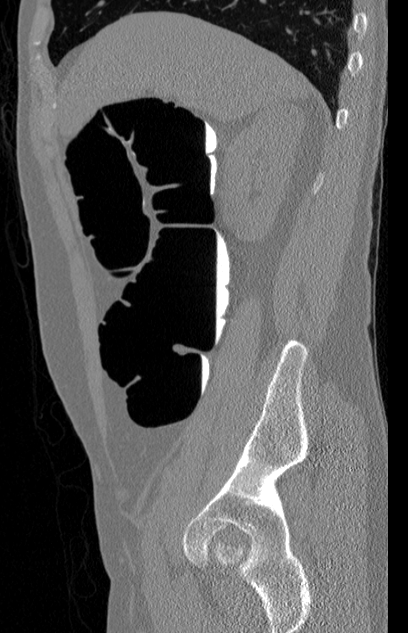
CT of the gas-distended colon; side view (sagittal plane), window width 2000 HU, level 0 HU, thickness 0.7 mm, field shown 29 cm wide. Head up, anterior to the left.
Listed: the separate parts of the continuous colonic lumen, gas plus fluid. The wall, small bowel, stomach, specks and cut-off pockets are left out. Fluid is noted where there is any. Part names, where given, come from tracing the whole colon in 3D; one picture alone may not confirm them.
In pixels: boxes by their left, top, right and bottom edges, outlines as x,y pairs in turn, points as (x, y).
Patient supine (face up): fluid settles along the posterior wall.
The plane lies 7 cm right of the midline. 3 separate pieces of colon lumen.
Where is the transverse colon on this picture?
Outline (98,110,106,124,101,128,125,149,140,187,141,212,149,223,142,259,134,265,113,269,98,260,91,243,95,236,85,235,78,204,84,196,75,194,65,163,69,143), 4.2 cm wide.
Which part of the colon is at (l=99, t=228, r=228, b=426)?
Stretch from the ascending colon to the cecum, 6.4 cm wide, fluid fills about 10%, tagged (1240 HU), up to 11 mm deep, fluid at (l=213, t=231, r=228, b=343) and (l=199, t=354, r=209, b=395).
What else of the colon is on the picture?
Right colic (hepatic) flexure running into the ascending colon, outline (146,98,159,99,164,104,173,102,174,108,183,108,207,121,214,131,216,146,211,153,216,171,213,194,209,196,213,208,211,222,162,222,157,218,168,211,156,210,153,196,182,183,152,185,146,178,148,167,138,162,132,148,135,131,125,139,103,111,109,105), 4.9 cm wide, fluid fills about 5%, tagged (1570 HU), up to 11 mm deep, fluid at (l=202, t=121, r=216, b=194).